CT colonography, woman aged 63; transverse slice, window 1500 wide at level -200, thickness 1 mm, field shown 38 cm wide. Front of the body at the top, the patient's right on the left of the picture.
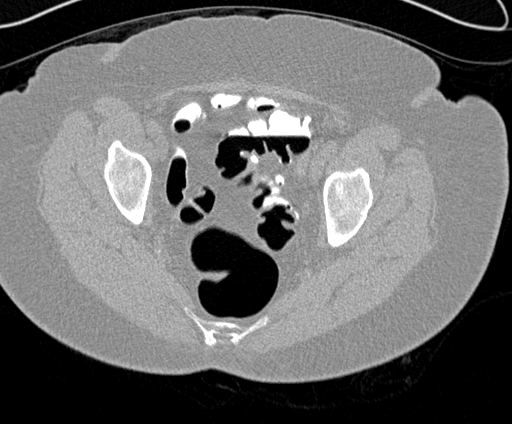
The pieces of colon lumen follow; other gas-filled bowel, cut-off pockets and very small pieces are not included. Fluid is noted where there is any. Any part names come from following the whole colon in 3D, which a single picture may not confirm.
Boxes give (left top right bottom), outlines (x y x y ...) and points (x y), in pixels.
Position: prone (face down), as the fluid layers on the front side.
Level: about 10 cm below the iliac crests. Colon lumen: 4 pieces.
1. Rectum near the sigmoid colon: (191 229 277 316); 3.6 cm wide.
2. Sigmoid colon, across the midline: outline (275 103 282 111 300 120 307 117 310 134 307 146 294 152 290 144 286 143 284 148 288 160 283 161 282 156 274 148 269 150 267 142 262 139 263 152 259 153 253 147 250 150 240 148 239 157 246 161 244 168 230 177 224 176 222 173 226 168 216 164 220 143 228 137 230 131 246 127 253 120 267 122); 2.3 cm wide; about 45% fluid, contrast-tagged, about 1030 HU, fluid at (228 103 310 138).
3. Sigmoid colon, near the midline: (253 189 269 207); 0.6 cm wide; gas, with bright residue at its wall.
4. Sigmoid colon, near the midline: outline (276 206 281 206 284 209 284 212 292 218 292 221 285 218 281 218 279 221 285 230 293 233 283 245 277 249 269 246 266 239 258 232 259 225 266 221 266 217 263 214 270 212); 1.6 cm wide; gas-filled; some tagged residue lies along the wall.